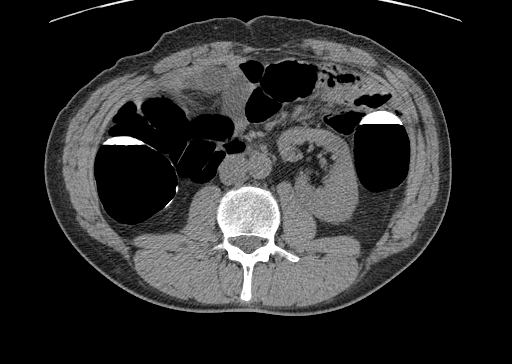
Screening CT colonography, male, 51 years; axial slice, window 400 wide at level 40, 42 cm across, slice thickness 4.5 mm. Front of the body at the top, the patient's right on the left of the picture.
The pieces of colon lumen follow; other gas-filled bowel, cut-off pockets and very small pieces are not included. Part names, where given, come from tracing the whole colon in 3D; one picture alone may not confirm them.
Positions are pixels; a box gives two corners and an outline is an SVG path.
Position: prone (lying on the front), as the fluid layers on the anterior side.
Height: about 6 cm above the iliac crests. Colon lumen: 2 pieces.
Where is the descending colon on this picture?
On the patient's left, x1=356 y1=112 x2=408 y2=188, 3.9 cm wide, fluid fills about 15%, tagged (1180 HU), up to 12 mm deep, fluid at x1=361 y1=112 x2=402 y2=126.
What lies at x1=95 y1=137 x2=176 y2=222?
Ascending colon, 5.9 cm wide, 5% of it is fluid, tagged (860 HU), up to 8 mm deep, fluid at x1=104 y1=137 x2=142 y2=146.